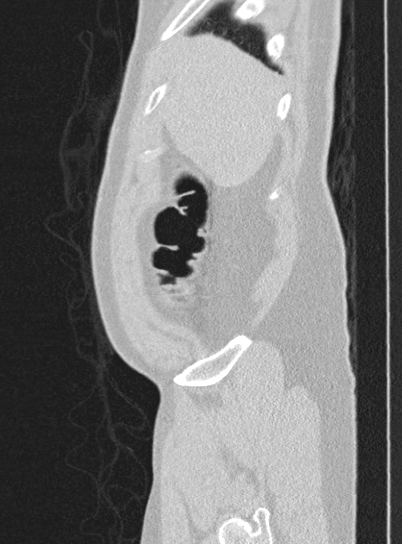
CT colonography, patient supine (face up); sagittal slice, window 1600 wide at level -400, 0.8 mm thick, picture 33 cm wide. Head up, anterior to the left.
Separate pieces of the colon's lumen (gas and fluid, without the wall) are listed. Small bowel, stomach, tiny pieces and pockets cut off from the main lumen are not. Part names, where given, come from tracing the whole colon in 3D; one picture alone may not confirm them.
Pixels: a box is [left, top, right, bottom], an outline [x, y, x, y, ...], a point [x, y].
The plane lies 13 cm right of the midline. Colon lumen: one piece.
1. Ascending colon near the right colic (hepatic) flexure: outline [184, 178, 195, 180, 205, 191, 204, 220, 195, 234, 204, 241, 201, 249, 192, 252, 192, 258, 185, 261, 190, 272, 163, 283, 165, 277, 172, 278, 173, 275, 167, 269, 154, 265, 154, 254, 161, 247, 176, 251, 179, 246, 159, 242, 155, 234, 155, 222, 159, 213, 168, 208, 187, 215, 184, 210, 188, 206, 179, 206, 178, 203, 183, 196, 191, 195, 196, 190, 177, 192, 176, 186]; 2.8 cm wide; gas-filled, no fluid.